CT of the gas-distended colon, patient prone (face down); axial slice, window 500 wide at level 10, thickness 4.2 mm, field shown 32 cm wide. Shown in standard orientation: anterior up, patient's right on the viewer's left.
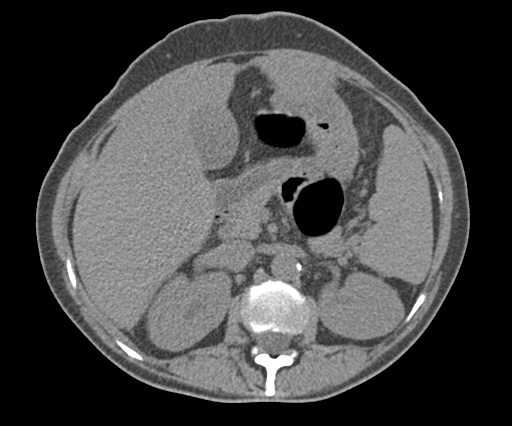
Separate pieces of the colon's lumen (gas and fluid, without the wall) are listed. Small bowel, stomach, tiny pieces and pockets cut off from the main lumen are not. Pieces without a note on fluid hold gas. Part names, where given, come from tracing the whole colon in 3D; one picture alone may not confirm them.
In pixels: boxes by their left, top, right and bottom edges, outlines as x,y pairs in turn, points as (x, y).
The slice lies about 9 cm above the top of the iliac crests. Colon lumen: 2 pieces.
1. Colon, near the midline: (l=265, t=119, r=301, b=140); 1.1 cm wide.
2. Colon, on the patient's left: (l=295, t=182, r=341, b=232); 2.6 cm wide.